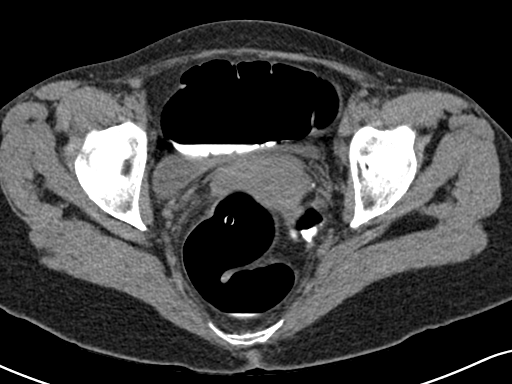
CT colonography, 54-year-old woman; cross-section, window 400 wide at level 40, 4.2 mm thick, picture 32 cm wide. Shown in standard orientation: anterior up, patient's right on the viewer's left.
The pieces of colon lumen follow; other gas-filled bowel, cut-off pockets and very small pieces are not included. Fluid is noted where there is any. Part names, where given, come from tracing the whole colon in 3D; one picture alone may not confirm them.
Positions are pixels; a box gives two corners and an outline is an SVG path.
Patient supine: fluid settles along the posterior wall.
The slice lies about 12 cm below the top of the iliac crests. 4 separate pieces of colon lumen.
Colon, near the midline, at x1=163 y1=61 x2=314 y2=155: 4.8 cm wide, about 10% fluid, tagged (480 HU), up to 11 mm deep, fluid at x1=172 y1=138 x2=281 y2=155. Colon, near the midline, at outline M237 197L248 199L264 211L270 221V238L255 257L224 268L218 283L224 287L236 274L276 265L286 267L292 275L290 286L275 303L262 310L234 311L218 306L198 289L185 262L184 249L191 234L212 219L223 202Z: 3.6 cm wide, gas, with bright residue at its wall. Colon, on the patient's left, at x1=300 y1=221 x2=314 y2=238: 0.8 cm wide, about 75% fluid, contrast-tagged, about 800 HU, up to 7 mm deep, fluid at x1=300 y1=227 x2=314 y2=238. Colon, on the patient's left, at x1=316 y1=83 x2=336 y2=125: 1.1 cm wide.